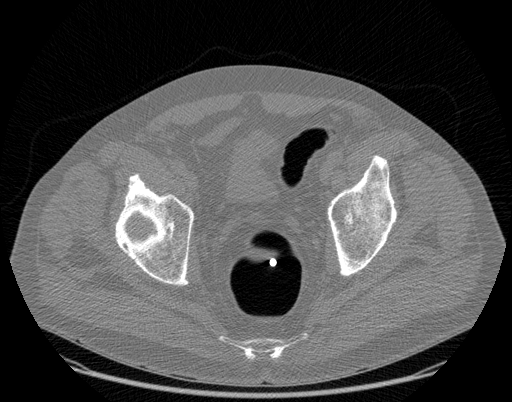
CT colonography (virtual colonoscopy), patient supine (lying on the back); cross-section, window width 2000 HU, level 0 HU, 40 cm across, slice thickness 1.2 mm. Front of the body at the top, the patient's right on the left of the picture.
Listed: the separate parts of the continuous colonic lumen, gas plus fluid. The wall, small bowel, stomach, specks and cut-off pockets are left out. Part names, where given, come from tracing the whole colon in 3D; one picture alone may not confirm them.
Pixels: a box is [left, top, right, bottom], an outline [x, y, x, y, ...], a point [x, y].
Level: about 14 cm below the top of the iliac crests. The open lumen of the colon shows in 2 places.
| Part | Side | Place | Width | Content |
| --- | --- | --- | --- | --- |
| rectum near the sigmoid colon | near the midline | outline [262, 233, 274, 233, 285, 239, 289, 254, 300, 265, 297, 295, 290, 308, 282, 314, 247, 313, 240, 306, 231, 285, 232, 272, 241, 260, 251, 264, 268, 260, 267, 267, 272, 271, 277, 260, 283, 256, 282, 249, 253, 242] | 3.7 cm | gas, with bright residue at its wall |
| sigmoid colon | on the patient's left | outline [311, 129, 323, 130, 326, 135, 324, 142, 319, 148, 315, 148, 307, 157, 305, 164, 302, 166, 300, 178, 293, 185, 287, 183, 282, 168, 286, 163, 284, 157, 286, 147, 303, 132] | 1.8 cm | gas only |